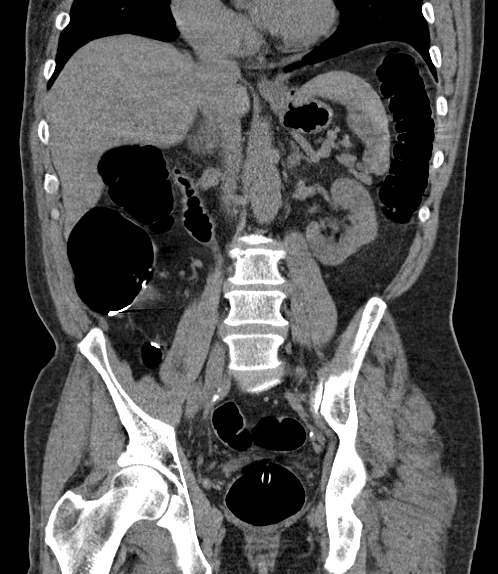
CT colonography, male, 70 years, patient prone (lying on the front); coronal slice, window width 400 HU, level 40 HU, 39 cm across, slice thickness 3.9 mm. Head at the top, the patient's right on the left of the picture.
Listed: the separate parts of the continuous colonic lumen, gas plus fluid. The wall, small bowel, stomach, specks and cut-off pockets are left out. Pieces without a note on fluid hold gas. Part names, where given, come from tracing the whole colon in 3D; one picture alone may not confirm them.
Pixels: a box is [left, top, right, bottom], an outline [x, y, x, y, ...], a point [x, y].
The open lumen of the colon shows in 9 places.
1. Ascending colon near the cecum, on the patient's right: [68, 209, 151, 313]; 5.6 cm wide; gas-filled; some tagged residue lies along the wall.
2. Transverse colon running into the right colic (hepatic) flexure, on the patient's right: [101, 147, 171, 222]; 3.7 cm wide.
3. Cecum, on the patient's right: [144, 345, 159, 364]; 1.0 cm wide.
4. Transverse colon, on the patient's right: [153, 219, 169, 228]; 0.7 cm wide.
5. Sigmoid colon, near the midline: [214, 403, 241, 440]; 2.0 cm wide.
6. Rectum: [227, 466, 303, 524]; 2.9 cm wide.
7. Sigmoid colon, near the midline: [231, 432, 248, 448]; 0.9 cm wide.
8. Sigmoid colon near the rectum, on the patient's left: [256, 420, 304, 448]; 1.9 cm wide.
9. Descending colon running into the left colic (splenic) flexure, on the patient's left: outline [401, 54, 411, 58, 410, 66, 417, 71, 432, 123, 425, 185, 422, 191, 413, 192, 419, 196, 419, 202, 412, 211, 386, 205, 381, 199, 385, 186, 396, 188, 386, 179, 397, 176, 390, 172, 392, 163, 404, 161, 395, 156, 394, 149, 398, 143, 406, 143, 399, 136, 408, 131, 396, 128, 405, 119, 395, 119, 398, 112, 392, 111, 390, 105, 396, 94, 384, 94, 382, 85, 388, 79, 381, 78, 379, 70, 389, 56]; 2.5 cm wide.